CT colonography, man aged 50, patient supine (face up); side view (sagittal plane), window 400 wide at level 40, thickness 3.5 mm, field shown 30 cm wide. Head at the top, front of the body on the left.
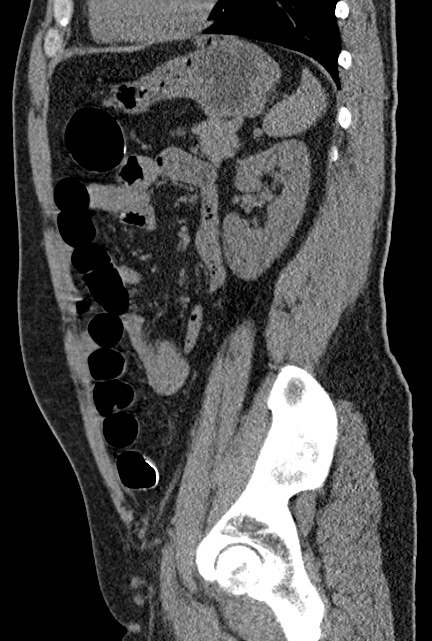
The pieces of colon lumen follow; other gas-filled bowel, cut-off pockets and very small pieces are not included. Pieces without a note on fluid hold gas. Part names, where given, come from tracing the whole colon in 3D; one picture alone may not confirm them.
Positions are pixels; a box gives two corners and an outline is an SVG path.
The plane lies 6 cm left of the midline. The open lumen of the colon shows in 2 places.
| Part | Place | Width | Content |
| --- | --- | --- | --- |
| transverse colon | x1=66 y1=110 x2=121 y2=169 | 3.2 cm | gas |
| sigmoid colon | x1=118 y1=453 x2=158 y2=486 | 1.9 cm | almost all gas |